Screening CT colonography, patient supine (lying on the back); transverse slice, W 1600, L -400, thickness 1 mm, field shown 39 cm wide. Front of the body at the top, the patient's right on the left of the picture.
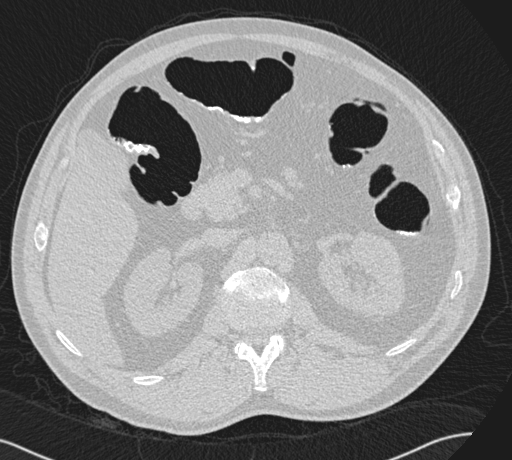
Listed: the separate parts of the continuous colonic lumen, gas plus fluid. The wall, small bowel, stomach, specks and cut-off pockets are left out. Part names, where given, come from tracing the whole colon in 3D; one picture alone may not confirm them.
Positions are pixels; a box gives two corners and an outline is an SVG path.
Level: about 11 cm above the iliac crests. Colon lumen: 6 pieces.
| Part | Side | Place | Width | Content |
| --- | --- | --- | --- | --- |
| hepatic flexure running into the ascending colon | on the patient's right | outline M132 87L135 93L142 87L157 93L189 125L195 137L200 155L197 177L188 182L190 189L186 194L170 192L176 197L172 204L160 199L147 201L131 179L133 165L146 173L138 162L139 156L150 154L158 159L157 148L150 144L145 151H129L110 131L119 100Z | 4.2 cm | about 5% fluid, contrast-tagged, about 550 HU, up to 11 mm deep, fluid at x1=117 y1=137 x2=149 y2=151 |
| transverse colon | near the midline | x1=166 y1=57 x2=292 y2=121 | 3.6 cm | about 5% fluid, contrast-tagged, about 640 HU, up to 6 mm deep, fluid at x1=206 y1=106 x2=221 y2=110 and x1=232 y1=114 x2=262 y2=121 |
| transverse colon | near the midline | x1=283 y1=52 x2=294 y2=65 | 0.7 cm | filled with gas |
| transverse colon | on the patient's left | x1=330 y1=102 x2=386 y2=166 | 3.1 cm | filled with gas |
| descending colon | on the patient's left | outline M384 165L390 167V172L394 179L380 193L376 196H373L369 192L371 176Z | 1.4 cm | filled with gas |
| descending colon near the left colic (splenic) flexure | on the patient's left | x1=375 y1=182 x2=428 y2=235 | 3.2 cm | 5% of it is fluid, tagged (360 HU), up to 5 mm deep, fluid at x1=394 y1=229 x2=416 y2=235 |
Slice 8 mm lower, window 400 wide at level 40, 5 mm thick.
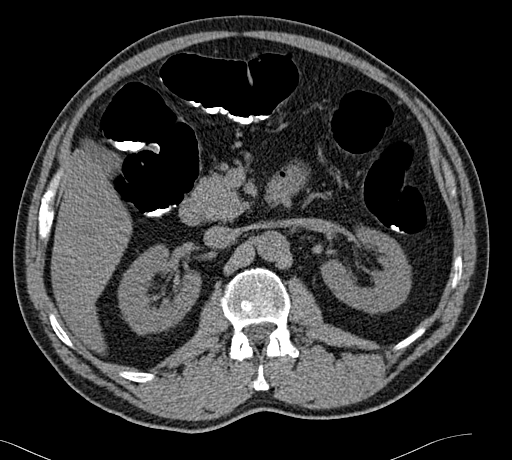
4 separate pieces of colon lumen.
| Part | Side | Place | Width | Content |
| --- | --- | --- | --- | --- |
| hepatic flexure running into the ascending colon | on the patient's right | outline M132 83L147 87L170 111L173 119L165 132L183 124L196 142L197 174L191 187L180 191L182 196L177 203L143 211L120 189L122 182L132 185L123 168L132 155L143 168L146 164L139 153L146 151L159 156L161 146L156 139H145L138 149H121L111 132L105 134L106 112L119 91Z | 4.1 cm | a little fluid, contrast-tagged, about 1130 HU, up to 8 mm deep, fluid at x1=115 y1=140 x2=143 y2=150 |
| transverse colon | near the midline | x1=161 y1=55 x2=296 y2=122 | 3.9 cm | 5% of it is fluid, tagged bright, near 690 HU, fluid at x1=191 y1=100 x2=200 y2=106 and x1=205 y1=106 x2=267 y2=122 |
| transverse colon | on the patient's left | x1=334 y1=92 x2=392 y2=152 | 2.8 cm | filled with gas |
| descending colon | on the patient's left | outline M398 146L405 147L410 158L406 159L404 166L397 165L402 171L401 179L395 194L387 203H405L408 190H415L422 206L424 222L414 231L392 229L368 206L365 196L366 180L371 169L378 161L386 162L384 156L387 151Z | 2.4 cm | under 5% fluid, tagged (590 HU), up to 5 mm deep, fluid at x1=389 y1=224 x2=399 y2=230 |
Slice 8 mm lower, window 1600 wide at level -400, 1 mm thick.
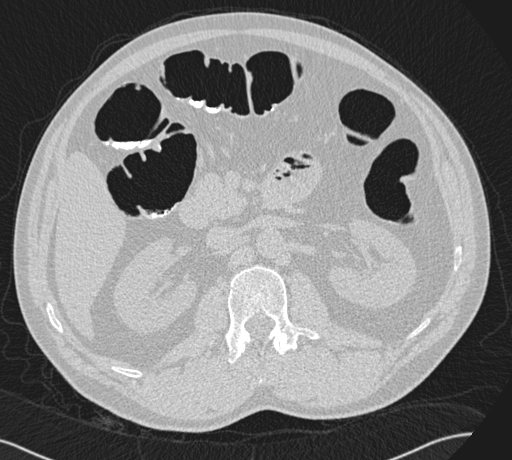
The open lumen of the colon shows in 8 places.
| Part | Side | Place | Width | Content |
| --- | --- | --- | --- | --- |
| hepatic flexure | on the patient's right | x1=95 y1=84 x2=168 y2=148 | 4.0 cm | fluid fills about 10%, tagged (960 HU), up to 9 mm deep, fluid at x1=103 y1=137 x2=149 y2=148 |
| hepatic flexure running into the ascending colon | on the patient's right | outline M180 133L191 134L195 141L192 177L181 199L169 209L153 210L136 204L138 214L135 215L120 208L109 190L108 174L120 166L130 179L133 176L124 163L127 156L138 153L145 162L146 150L159 153L163 140Z | 3.9 cm | gas, with bright residue at its wall |
| transverse colon | on the patient's right | x1=164 y1=51 x2=248 y2=114 | 3.2 cm | 5% of it is fluid, tagged (1030 HU), fluid at x1=181 y1=96 x2=221 y2=112 |
| hepatic flexure | on the patient's right | x1=167 y1=123 x2=183 y2=132 | 0.6 cm | gas only |
| transverse colon | near the midline | x1=246 y1=52 x2=292 y2=113 | 3.0 cm | gas only |
| transverse colon | on the patient's left | x1=339 y1=89 x2=394 y2=137 | 3.2 cm | gas only |
| transverse colon | on the patient's left | x1=347 y1=136 x2=364 y2=144 | 0.4 cm | gas only |
| descending colon | on the patient's left | x1=364 y1=139 x2=417 y2=222 | 3.0 cm | filled with gas |